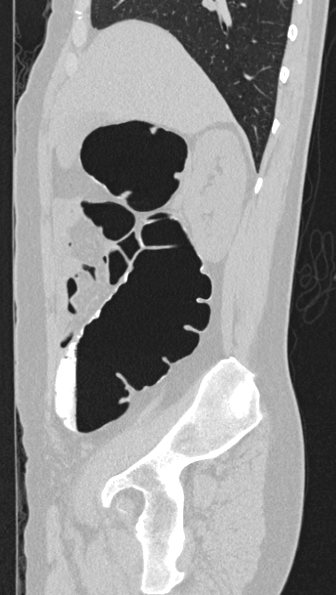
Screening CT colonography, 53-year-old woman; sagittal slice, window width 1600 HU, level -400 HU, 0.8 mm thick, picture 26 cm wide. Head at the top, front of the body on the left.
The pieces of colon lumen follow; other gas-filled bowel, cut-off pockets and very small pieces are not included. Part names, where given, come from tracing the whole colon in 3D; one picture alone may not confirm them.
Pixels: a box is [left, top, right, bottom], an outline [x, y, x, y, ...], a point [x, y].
Position: prone (lying on the front), as the fluid layers on the anterior side.
The plane lies 6 cm right of the midline. 2 separate pieces of colon lumen.
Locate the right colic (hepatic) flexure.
[81, 121, 186, 210], 5.2 cm wide, gas-filled, no fluid.
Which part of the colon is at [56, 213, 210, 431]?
Stretch from the ascending colon to the cecum, 6.1 cm wide, 10% of it is fluid, contrast-tagged, about 590 HU, up to 19 mm deep, fluid at [56, 340, 79, 430].